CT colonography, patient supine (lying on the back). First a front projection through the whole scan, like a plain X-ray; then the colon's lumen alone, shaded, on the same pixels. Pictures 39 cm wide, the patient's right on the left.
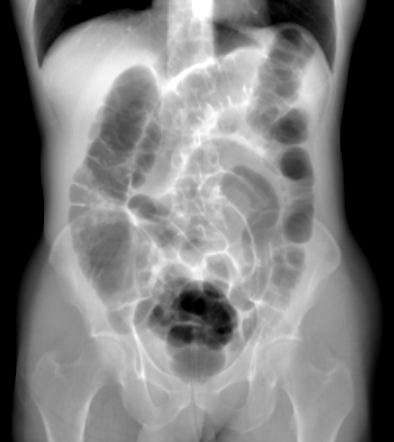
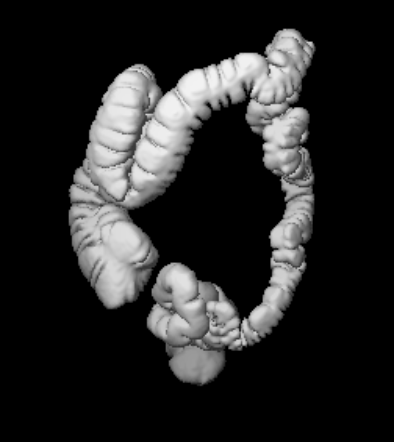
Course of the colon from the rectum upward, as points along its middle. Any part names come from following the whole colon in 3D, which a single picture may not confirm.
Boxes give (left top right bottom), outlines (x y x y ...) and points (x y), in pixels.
Rectum: (186 375) -> (184 350) -> (208 327) -> (202 312).
Upper rectum or lowest sigmoid colon: (202 312) -> (195 306) -> (224 316).
Sigmoid colon: (224 316) -> (200 299) -> (187 296) -> (166 286) -> (182 281) -> (196 315) -> (179 332) -> (157 321) -> (163 308) -> (183 328) -> (216 339) -> (215 333) -> (221 309) -> (236 337) -> (264 322) -> (282 289) -> (293 262) -> (293 255).
Sigmoid-descending junction: (293 255) -> (292 226) -> (299 212) -> (299 198).
Descending colon: (299 198) -> (297 170) -> (288 166) -> (280 137) -> (289 128) -> (274 125) -> (262 108) -> (284 86) -> (281 54).
Left colic (splenic) flexure: (281 54) -> (290 48) -> (282 74).
Transverse colon: (282 74) -> (252 76) -> (215 85) -> (185 108) -> (169 142) -> (154 175) -> (126 197) -> (108 164) -> (120 129) -> (123 111).
Right colic (hepatic) flexure: (123 111) -> (136 89) -> (134 110).
Ascending colon: (134 110) -> (131 145) -> (108 178) -> (95 204).
Upper cecum or lowest ascending colon: (95 204) -> (103 238).
Cecum: (103 238) -> (119 266).
Centerline length 196 cm. Lumen volume: 1,890 mL gas, 120 mL fluid. Most fluid lies in the ascending colon (50 mL). The lumen is widest in the cecum (4.5 cm). The splenic flexure is 16 cm and the hepatic flexure 11 cm above the top of the iliac crests.